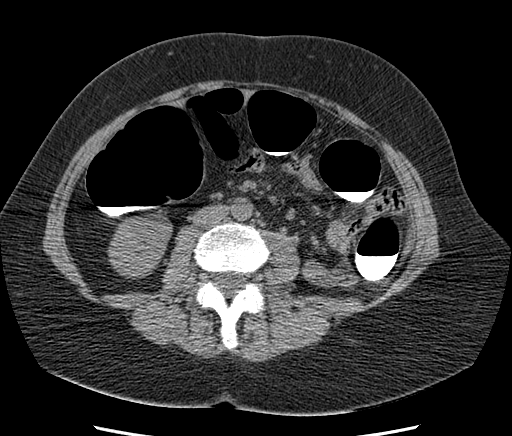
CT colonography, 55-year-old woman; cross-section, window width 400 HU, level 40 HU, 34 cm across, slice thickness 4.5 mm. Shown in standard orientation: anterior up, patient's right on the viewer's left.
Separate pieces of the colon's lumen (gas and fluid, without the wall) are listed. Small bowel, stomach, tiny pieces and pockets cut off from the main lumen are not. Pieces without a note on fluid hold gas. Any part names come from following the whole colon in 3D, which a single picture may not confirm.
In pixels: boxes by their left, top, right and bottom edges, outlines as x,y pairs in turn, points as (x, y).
The fluid lies against the back wall of the bowel, so the patient is supine.
The slice lies about 2 cm above the top of the iliac crests. Colon lumen: 4 pieces.
1. Ascending colon, on the patient's right: (l=87, t=107, r=200, b=214); 4.9 cm wide; 5% of it is fluid, tagged (1040 HU), up to 7 mm deep, fluid at (l=99, t=204, r=145, b=214).
2. Transverse colon, on the patient's left: (l=249, t=92, r=314, b=155); 3.7 cm wide; under 5% fluid, tagged bright, near 940 HU, up to 3 mm deep, fluid at (l=268, t=151, r=287, b=155).
3. Transverse colon, on the patient's left: (l=320, t=142, r=379, b=201); 3.1 cm wide; 10% of it is fluid, contrast-tagged, about 1430 HU, up to 9 mm deep, fluid at (l=336, t=189, r=372, b=201).
4. Descending colon, on the patient's left: (l=358, t=222, r=397, b=279); 2.5 cm wide; 45% of it is fluid, contrast-tagged, about 1410 HU, up to 18 mm deep, fluid at (l=358, t=253, r=396, b=279).
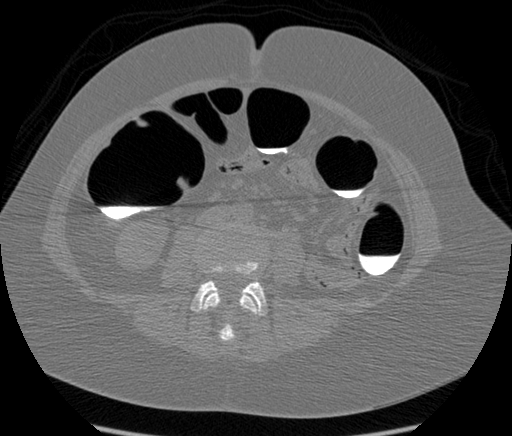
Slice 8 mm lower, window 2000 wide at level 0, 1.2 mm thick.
The open lumen of the colon shows in 4 places.
1. Ascending colon, on the patient's right: outline (153,111,170,117,199,143,203,156,201,176,193,185,187,177,179,175,175,185,181,194,169,204,132,214,122,212,119,219,111,218,89,192,90,169,120,130,130,122,140,128,149,126,141,116); 5.1 cm wide; about 5% fluid, tagged bright, near 2480 HU, up to 11 mm deep, fluid at (l=101, t=204, r=159, b=219).
2. Transverse colon, on the patient's left: (l=247, t=88, r=309, b=154); 3.6 cm wide; 5% of it is fluid, contrast-tagged, about 1370 HU, up to 6 mm deep, fluid at (l=258, t=146, r=287, b=154).
3. Transverse colon, on the patient's left: (l=316, t=137, r=376, b=197); 3.3 cm wide; about 10% fluid, contrast-tagged, about 2190 HU, up to 8 mm deep, fluid at (l=334, t=186, r=362, b=197).
4. Descending colon, on the patient's left: (l=359, t=205, r=402, b=274); 2.7 cm wide; fluid fills about 30%, tagged (1340 HU), up to 15 mm deep, fluid at (l=359, t=252, r=398, b=274).
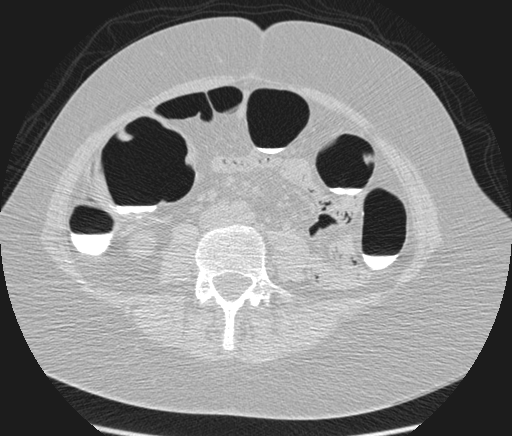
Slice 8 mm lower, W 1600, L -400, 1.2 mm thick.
5 separate pieces of colon lumen.
1. Cecum, on the patient's right: (l=70, t=206, r=112, b=254); 2.6 cm wide; fluid fills about 45%, tagged bright, near 1160 HU, up to 16 mm deep, fluid at (l=71, t=231, r=111, b=254).
2. Ascending colon, on the patient's right: (l=102, t=117, r=194, b=212); 4.4 cm wide; about 5% fluid, tagged (1090 HU), up to 7 mm deep, fluid at (l=112, t=202, r=160, b=212).
3. Transverse colon, on the patient's left: (l=247, t=89, r=308, b=153); 3.6 cm wide; about 5% fluid, tagged bright, near 1620 HU, up to 5 mm deep, fluid at (l=258, t=147, r=282, b=153).
4. Transverse colon, on the patient's left: (l=316, t=134, r=372, b=194); 2.9 cm wide; 10% of it is fluid, tagged (1010 HU), up to 6 mm deep, fluid at (l=330, t=186, r=361, b=194).
5. Descending colon, on the patient's left: (l=362, t=189, r=405, b=269); 2.7 cm wide; fluid fills about 15%, contrast-tagged, about 1190 HU, up to 12 mm deep, fluid at (l=363, t=252, r=396, b=269).